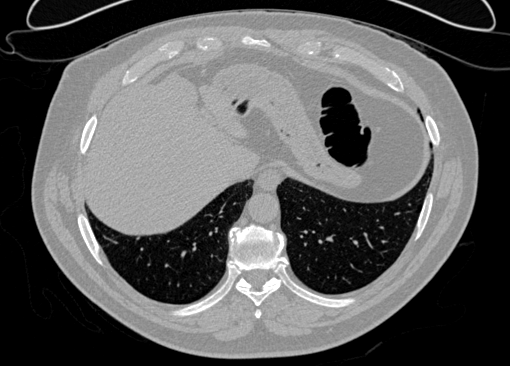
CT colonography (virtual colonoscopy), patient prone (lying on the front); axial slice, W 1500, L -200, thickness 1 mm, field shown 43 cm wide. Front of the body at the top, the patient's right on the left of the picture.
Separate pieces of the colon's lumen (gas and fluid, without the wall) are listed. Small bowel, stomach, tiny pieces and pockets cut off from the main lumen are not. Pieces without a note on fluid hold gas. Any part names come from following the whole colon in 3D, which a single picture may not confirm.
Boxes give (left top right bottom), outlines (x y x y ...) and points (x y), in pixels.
Level: about 22 cm above the top of the iliac crests. Colon lumen: one piece.
Left colic (splenic) flexure, on the patient's left, at (320 88 370 165): 2.9 cm wide.